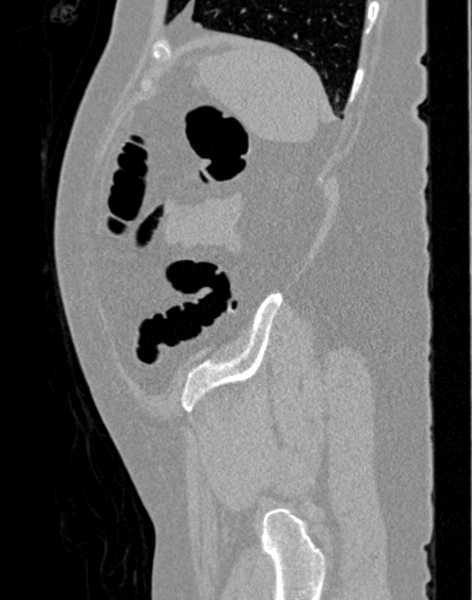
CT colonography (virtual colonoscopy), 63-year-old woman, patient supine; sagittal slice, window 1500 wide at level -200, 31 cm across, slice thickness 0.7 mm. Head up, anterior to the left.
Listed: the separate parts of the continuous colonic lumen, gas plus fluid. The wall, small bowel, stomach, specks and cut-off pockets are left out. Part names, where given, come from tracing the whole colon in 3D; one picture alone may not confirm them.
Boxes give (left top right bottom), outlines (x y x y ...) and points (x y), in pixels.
The plane lies 11 cm left of the midline. Colon lumen: 4 pieces.
1. Transverse colon near the left colic (splenic) flexure: (109 142 146 220); 2.1 cm wide; gas only.
2. Transverse colon: (109 220 124 232); 0.7 cm wide; no fluid.
3. Descending colon near the sigmoid colon: outline (185 260 212 264 216 266 215 275 223 272 229 286 226 307 210 324 201 324 196 335 180 339 173 345 160 341 155 345 154 360 143 361 137 350 144 321 153 319 156 314 166 319 169 309 183 310 185 303 197 304 213 291 207 285 194 292 184 292 173 286 167 269 176 261); 2.0 cm wide; filled with gas.
4. Descending colon running into the left colic (splenic) flexure: (186 107 247 179); 2.8 cm wide; gas only.